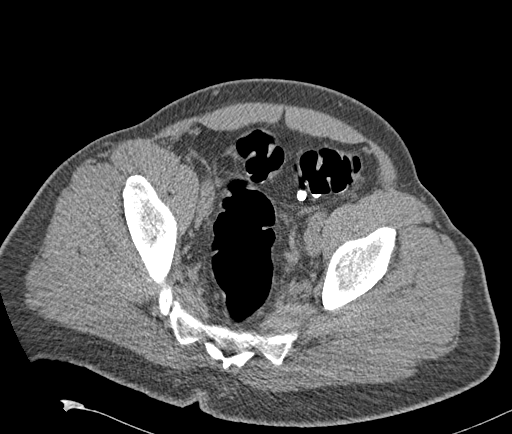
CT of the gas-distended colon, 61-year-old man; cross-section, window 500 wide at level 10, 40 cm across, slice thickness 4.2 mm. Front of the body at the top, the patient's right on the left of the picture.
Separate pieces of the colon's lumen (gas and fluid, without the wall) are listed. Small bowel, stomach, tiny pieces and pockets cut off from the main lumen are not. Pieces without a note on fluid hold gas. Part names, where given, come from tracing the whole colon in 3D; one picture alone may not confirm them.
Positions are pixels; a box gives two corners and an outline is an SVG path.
The fluid lies against the back wall of the bowel, so the patient is supine.
Height: about 11 cm below the top of the iliac crests. 3 separate pieces of colon lumen.
1. Rectum near the sigmoid colon, near the midline: x1=214 y1=183 x2=273 y2=318; 4.3 cm wide.
2. Sigmoid colon, near the midline: outline M255 131H259L263 136L269 138L266 143V151L264 154L266 160L271 158L277 147L281 149L283 157L281 163L277 167L269 170L266 176L259 180H254L252 177L255 172H249L247 168L248 162L258 157L257 151L252 148L245 154H242L238 149V142L241 139L248 138Z; 1.3 cm wide.
3. Sigmoid colon, on the patient's left: outline M324 150L336 153L340 161H343L345 157L347 159L350 180L345 182L342 189L336 191L333 189L332 176L325 175L324 180L328 191H323L319 197L308 196L301 199L300 191L306 188L311 190L310 181L304 176L300 164L301 158L306 153L313 152L316 155L313 170L317 173L324 165L322 153Z; 1.5 cm wide; 10% of it is fluid, contrast-tagged, about 730 HU, up to 9 mm deep, fluid at x1=300 y1=188 x2=322 y2=199.
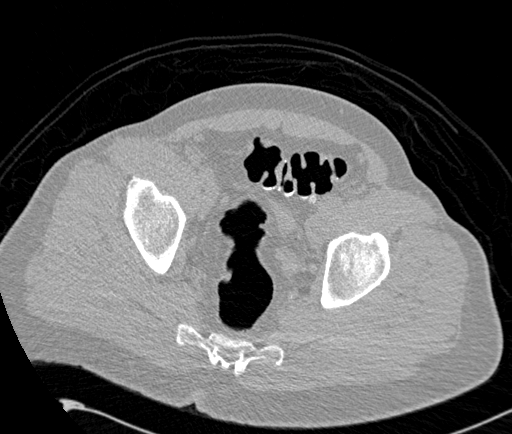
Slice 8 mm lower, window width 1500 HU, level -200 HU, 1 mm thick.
4 separate pieces of colon lumen.
1. Rectum near the sigmoid colon, near the midline: x1=219 y1=201 x2=272 y2=328; 3.4 cm wide.
2. Sigmoid colon, near the midline: outline M256 138H258L262 147L267 149L274 146L279 150L280 159L273 168V174L275 177V184L273 185L268 186L263 183L269 176V172L266 169L262 172L257 181H253L249 178L248 170L244 165V161L255 148L254 140Z; 1.7 cm wide; gas-filled; some tagged residue lies along the wall.
3. Sigmoid colon, on the patient's left: x1=291 y1=152 x2=331 y2=194; 1.4 cm wide; gas, with bright residue at its wall.
4. Sigmoid colon, on the patient's left: x1=334 y1=158 x2=345 y2=176; 0.8 cm wide.
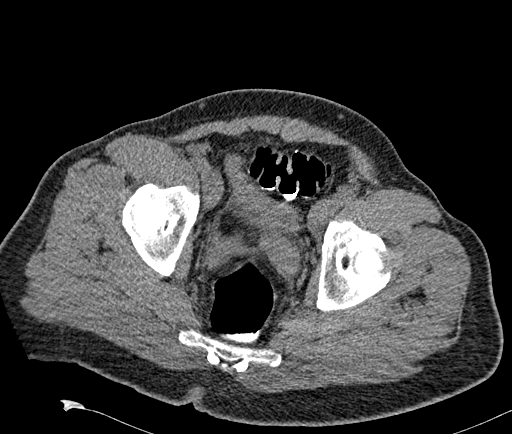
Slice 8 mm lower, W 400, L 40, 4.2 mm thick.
3 separate pieces of colon lumen.
1. Rectum, near the midline: x1=212 y1=267 x2=271 y2=340; 4.2 cm wide; fluid fills about 10%, tagged bright, near 440 HU, up to 9 mm deep, fluid at x1=221 y1=330 x2=257 y2=340.
2. Sigmoid colon, near the midline: x1=251 y1=149 x2=269 y2=174; 0.7 cm wide.
3. Sigmoid colon, on the patient's left: outline M296 154L304 156L306 163L313 158L318 164L322 165L323 177H317L314 180L313 193H301V181L298 178L294 180V191L282 192L280 190L282 182L280 174L274 176V183L271 186H265L261 183L266 164L274 155L273 165L279 167L285 157L284 170L286 175L288 177L293 175L295 171L293 158Z; 1.6 cm wide; gas, with bright residue at its wall.